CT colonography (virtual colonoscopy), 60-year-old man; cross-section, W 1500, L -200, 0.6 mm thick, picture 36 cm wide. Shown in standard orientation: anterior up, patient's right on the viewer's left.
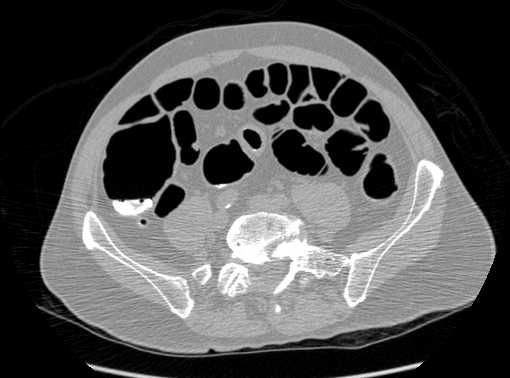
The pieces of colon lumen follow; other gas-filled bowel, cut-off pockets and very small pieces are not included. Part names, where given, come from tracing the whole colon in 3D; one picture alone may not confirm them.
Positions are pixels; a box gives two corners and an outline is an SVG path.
The fluid lies against the posterior wall of the bowel, so the patient is supine (face up).
Height: about 3 cm below the iliac crests. 5 separate pieces of colon lumen.
1. Cecum, on the patient's right: x1=103 y1=115 x2=174 y2=215; 4.6 cm wide; 10% of it is fluid, tagged bright, near 840 HU, up to 13 mm deep, fluid at x1=111 y1=197 x2=152 y2=215.
2. Cecum, on the patient's right: outline M149 95L151 101L158 111L155 114L144 116L133 121L119 123L127 111L141 99Z; 1.3 cm wide; no fluid.
3. Sigmoid colon, near the midline: x1=204 y1=140 x2=253 y2=187; 2.7 cm wide; 5% of it is fluid, tagged bright, near 390 HU, up to 4 mm deep, fluid at x1=214 y1=183 x2=229 y2=187.
4. Sigmoid colon, near the midline: x1=244 y1=130 x2=260 y2=148; 0.8 cm wide; gas only.
5. Junction of the sigmoid and descending colon, on the patient's left: x1=364 y1=155 x2=396 y2=197; 2.1 cm wide; gas only.